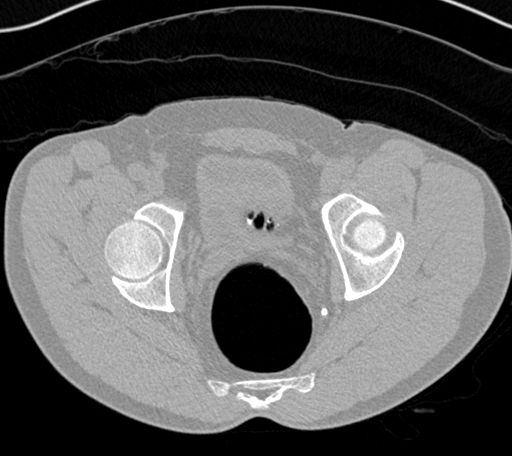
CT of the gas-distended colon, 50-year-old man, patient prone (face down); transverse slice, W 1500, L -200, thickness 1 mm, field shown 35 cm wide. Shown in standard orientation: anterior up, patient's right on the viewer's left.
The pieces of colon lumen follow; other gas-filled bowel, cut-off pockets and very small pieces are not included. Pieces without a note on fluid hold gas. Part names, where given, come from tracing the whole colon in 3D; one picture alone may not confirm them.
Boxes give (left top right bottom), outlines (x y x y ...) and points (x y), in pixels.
The slice lies about 13 cm below the iliac crests. Colon lumen: one piece.
1. Rectum, across the midline: (212 264 311 371); 6.4 cm wide.
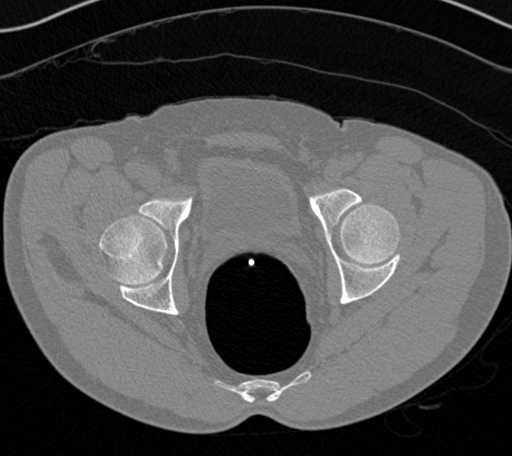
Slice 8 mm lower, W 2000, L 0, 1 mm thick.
The open lumen of the colon shows in one place.
1. Rectum, across the midline: (206 253 309 374); 6.8 cm wide.
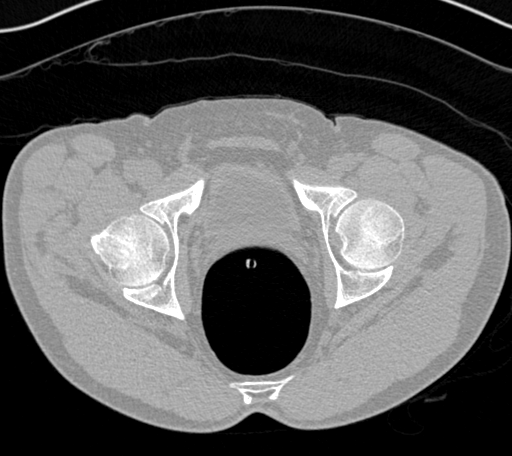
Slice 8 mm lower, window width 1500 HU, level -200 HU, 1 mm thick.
One piece of colon lumen.
1. Rectum, across the midline: (202 248 310 374); 7.4 cm wide.